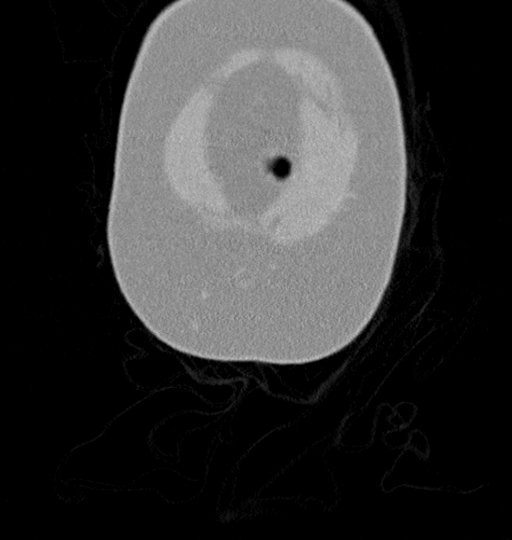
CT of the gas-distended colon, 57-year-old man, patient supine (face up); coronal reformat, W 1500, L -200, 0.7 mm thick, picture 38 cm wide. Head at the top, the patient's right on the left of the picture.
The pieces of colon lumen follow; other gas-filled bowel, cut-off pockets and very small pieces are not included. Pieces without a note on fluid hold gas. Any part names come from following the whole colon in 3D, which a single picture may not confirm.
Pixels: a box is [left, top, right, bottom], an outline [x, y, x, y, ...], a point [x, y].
The open lumen of the colon shows in one place.
1. Colonic loop, near the midline: [273, 158, 289, 177]; 1.1 cm wide.